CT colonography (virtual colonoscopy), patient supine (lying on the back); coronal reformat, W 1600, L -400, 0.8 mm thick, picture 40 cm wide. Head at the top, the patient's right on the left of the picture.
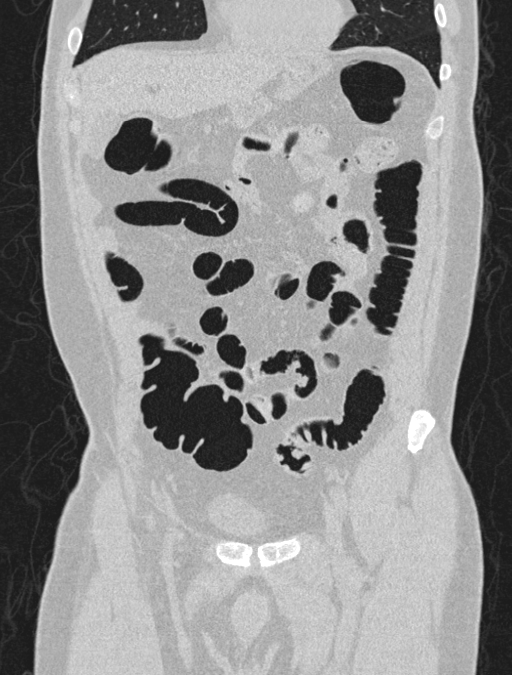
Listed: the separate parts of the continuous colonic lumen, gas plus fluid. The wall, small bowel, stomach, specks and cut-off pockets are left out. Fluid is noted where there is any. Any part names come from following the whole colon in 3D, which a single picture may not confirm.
Positions are pixels; a box gives two corners and an outline is an SVG path.
The open lumen of the colon shows in 8 places.
1. Colon, on the patient's right: x1=105 y1=118 x2=170 y2=173; 3.3 cm wide.
2. Colon, on the patient's right: outline M146 335L161 339L164 350L181 352L194 361L197 377L183 393V402L199 387L210 385L221 389L225 403L230 396L238 399L242 410L239 420L251 434V446L239 463L222 470L201 466L193 456L204 443L202 436L190 452L182 449L183 433L172 449L155 438L158 427L146 425L141 402L157 385L152 383L144 388L142 384L145 372L157 366L161 357L158 355L145 364L140 339Z; 3.6 cm wide.
3. Colon, on the patient's left: outline M280 445L282 447H293L289 448L290 455L296 460H299L306 455L309 459L304 461L297 470L292 469L287 463H281L285 458L282 453L278 452V448Z; 0.8 cm wide.
4. Colon, on the patient's left: x1=309 y1=423 x2=321 y2=445; 0.8 cm wide.
5. Colon, on the patient's left: outline M363 370L380 378L384 393L381 403L366 424V428L359 431L361 436L355 443L352 444L347 440V447L338 449V442L333 438L332 448L327 444L328 434L323 423L332 421L334 425H340L343 422L347 390Z; 2.6 cm wide.
6. Colon, on the patient's left: x1=341 y1=61 x2=404 y2=122; 3.7 cm wide.
7. Colon, on the patient's left: outline M389 247L409 249L413 251V255H393L409 261L411 266L405 269L409 274L404 278L406 283L402 287L403 293L398 300L401 303L398 310L391 313L396 317L394 325L385 326L384 328L390 332L385 334L380 332L368 318L367 311L369 308L376 307L370 299V293L372 288L377 287L375 280L382 272L384 258L393 255Z; 2.1 cm wide.
8. Colon, on the patient's left: x1=375 y1=162 x2=421 y2=244; 3.0 cm wide.